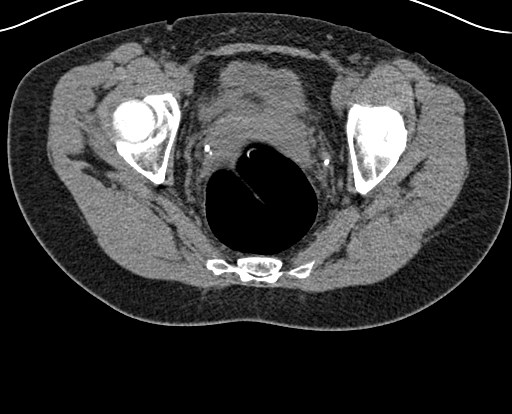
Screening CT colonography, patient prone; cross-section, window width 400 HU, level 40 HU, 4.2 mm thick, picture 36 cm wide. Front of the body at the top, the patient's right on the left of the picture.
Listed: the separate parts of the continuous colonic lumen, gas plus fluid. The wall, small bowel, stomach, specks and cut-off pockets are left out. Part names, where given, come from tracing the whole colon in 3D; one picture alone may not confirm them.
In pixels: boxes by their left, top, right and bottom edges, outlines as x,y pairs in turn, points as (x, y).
The slice lies about 11 cm below the iliac crests. One piece of colon lumen.
1. Rectum near the sigmoid colon, across the midline: (l=207, t=152, r=315, b=252); 3.6 cm wide; no fluid.